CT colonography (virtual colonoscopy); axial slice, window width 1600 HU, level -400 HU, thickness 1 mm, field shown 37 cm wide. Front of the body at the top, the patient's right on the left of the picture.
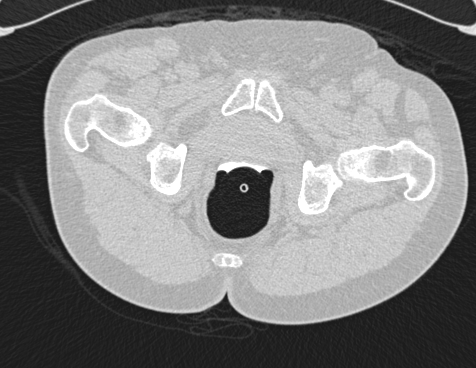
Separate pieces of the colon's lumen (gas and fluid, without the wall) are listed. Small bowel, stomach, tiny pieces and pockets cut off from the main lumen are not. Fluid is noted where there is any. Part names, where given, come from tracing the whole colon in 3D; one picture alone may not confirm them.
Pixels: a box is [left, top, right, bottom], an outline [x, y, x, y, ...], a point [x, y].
Patient prone (lying on the front): fluid settles along the anterior wall.
Height: about 15 cm below the top of the iliac crests. One piece of colon lumen.
1. Rectum, near the midline: [207, 163, 272, 237]; 4.7 cm wide; about 5% fluid, tagged bright, near 840 HU, up to 9 mm deep, fluid at [218, 163, 267, 173].